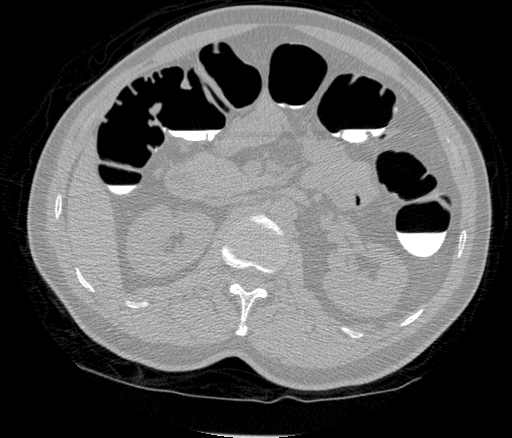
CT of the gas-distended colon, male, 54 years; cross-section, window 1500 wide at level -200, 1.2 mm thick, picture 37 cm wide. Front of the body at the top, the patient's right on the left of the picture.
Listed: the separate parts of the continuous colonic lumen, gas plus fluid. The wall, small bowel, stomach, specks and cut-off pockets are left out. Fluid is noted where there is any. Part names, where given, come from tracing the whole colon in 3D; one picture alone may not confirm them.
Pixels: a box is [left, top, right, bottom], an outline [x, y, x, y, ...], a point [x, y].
The fluid lies against the back wall of the bowel, so the patient is supine (lying on the back).
Level: about 9 cm above the top of the iliac crests. The open lumen of the colon shows in 7 places.
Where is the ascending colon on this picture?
Right colic (hepatic) flexure running into the ascending colon, on the patient's right, outline [171, 67, 182, 70, 179, 87, 183, 90, 193, 87, 188, 78, 192, 69, 208, 103, 224, 116, 223, 126, 210, 139, 173, 135, 157, 117, 163, 105, 155, 101, 147, 109, 153, 119, 148, 118, 146, 123, 150, 128, 158, 127, 163, 140, 158, 145, 145, 145, 150, 155, 144, 164, 134, 166, 101, 158, 97, 147, 99, 128, 108, 122, 105, 116, 114, 104, 123, 104, 117, 98, 121, 91, 127, 87, 136, 96, 138, 92, 132, 85, 135, 80, 142, 78, 146, 82, 149, 78, 153, 84, 154, 73, 161, 79, 161, 71], 3.4 cm wide, fluid fills about 5%, contrast-tagged, about 1110 HU, up to 10 mm deep, fluid at [166, 127, 219, 140]; on the patient's right, outline [100, 165, 114, 168, 119, 171, 123, 170, 129, 173, 137, 173, 140, 175, 140, 178, 137, 182, 134, 183, 134, 188, 128, 192, 121, 194, 116, 193, 108, 188, 108, 183, 101, 177, 99, 172], 1.7 cm wide, fluid fills about 30%, contrast-tagged, about 990 HU, up to 8 mm deep, fluid at [107, 184, 135, 194].
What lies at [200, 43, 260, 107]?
Transverse colon, 2.8 cm wide.
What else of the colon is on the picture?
Transverse colon, on the patient's left, [269, 44, 326, 108], 3.8 cm wide, a little fluid, tagged bright, near 440 HU, up to 5 mm deep, fluid at [279, 102, 295, 108].
Transverse colon, on the patient's left, [317, 74, 394, 141], 4.0 cm wide, 15% of it is fluid, tagged bright, near 1130 HU, up to 12 mm deep, fluid at [334, 126, 386, 141].
Descending colon, on the patient's left, [377, 151, 436, 199], 2.7 cm wide.
Descending colon, on the patient's left, [396, 202, 449, 256], 3.4 cm wide, fluid fills about 40%, contrast-tagged, about 1100 HU, up to 19 mm deep, fluid at [398, 230, 445, 256].